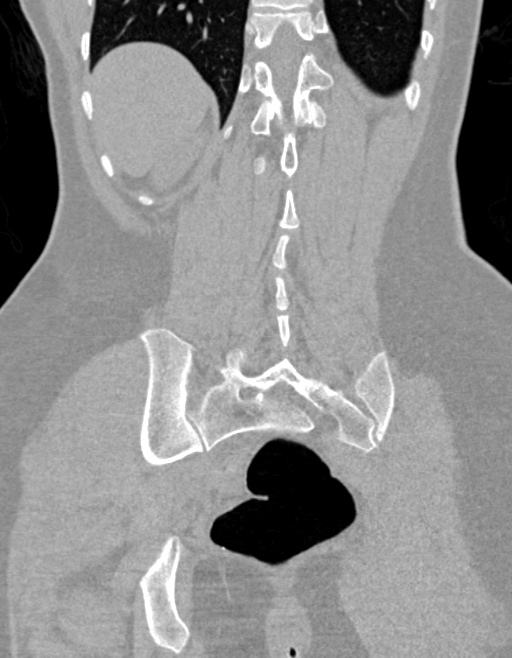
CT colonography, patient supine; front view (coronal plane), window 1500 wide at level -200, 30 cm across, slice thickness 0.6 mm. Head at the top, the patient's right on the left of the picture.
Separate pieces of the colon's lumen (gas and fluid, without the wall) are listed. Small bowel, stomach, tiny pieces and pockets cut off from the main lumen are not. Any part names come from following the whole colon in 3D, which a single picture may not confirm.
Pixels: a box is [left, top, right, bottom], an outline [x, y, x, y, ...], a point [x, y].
One piece of colon lumen.
1. Colonic loop, near the midline: outline [277, 440, 311, 450, 325, 464, 330, 477, 341, 483, 351, 497, 354, 516, 333, 536, 287, 559, 270, 563, 217, 544, 211, 530, 218, 517, 244, 502, 269, 499, 268, 495, 248, 488, 247, 476, 259, 450]; 4.4 cm wide; filled with gas.